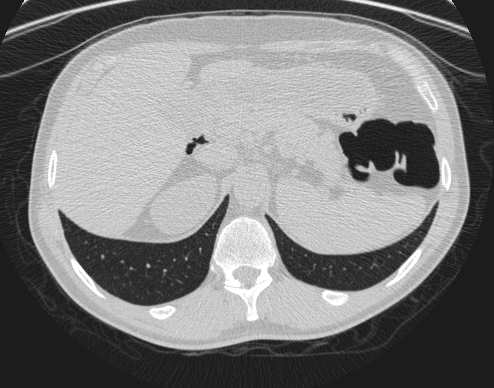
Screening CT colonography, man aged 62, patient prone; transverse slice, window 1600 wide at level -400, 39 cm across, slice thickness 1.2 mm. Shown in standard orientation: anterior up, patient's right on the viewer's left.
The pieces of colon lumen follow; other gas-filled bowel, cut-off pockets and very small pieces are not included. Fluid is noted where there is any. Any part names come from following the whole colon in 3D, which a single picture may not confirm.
In pixels: boxes by their left, top, right and bottom edges, outlines as x,y pairs in turn, points as (x, y).
Height: about 16 cm above the top of the iliac crests. The open lumen of the colon shows in one place.
1. Loop of colon, on the patient's left: (l=339, t=119, r=438, b=187); 3.1 cm wide.